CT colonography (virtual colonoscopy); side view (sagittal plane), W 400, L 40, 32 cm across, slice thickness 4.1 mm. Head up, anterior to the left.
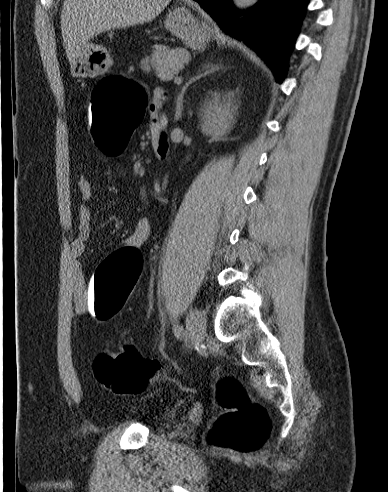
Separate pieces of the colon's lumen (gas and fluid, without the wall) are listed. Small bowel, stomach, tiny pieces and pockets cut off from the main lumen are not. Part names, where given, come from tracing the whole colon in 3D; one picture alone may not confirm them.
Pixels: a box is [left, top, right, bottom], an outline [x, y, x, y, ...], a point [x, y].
Patient prone (lying on the front): fluid settles along the anterior wall.
The plane lies 3 cm left of the midline. Colon lumen: 4 pieces.
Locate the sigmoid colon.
[89, 248, 141, 318], 3.1 cm wide, about 10% fluid, tagged bright, near 430 HU, up to 7 mm deep, fluid at [89, 280, 96, 315]; [94, 352, 145, 391], 2.5 cm wide, gas-filled, no fluid.
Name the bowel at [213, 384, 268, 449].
Rectum, 3.1 cm wide, gas-filled, no fluid.
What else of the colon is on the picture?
Transverse colon, [89, 77, 145, 154], 3.9 cm wide, under 5% fluid, contrast-tagged, about 250 HU, up to 4 mm deep, fluid at [89, 111, 93, 121].